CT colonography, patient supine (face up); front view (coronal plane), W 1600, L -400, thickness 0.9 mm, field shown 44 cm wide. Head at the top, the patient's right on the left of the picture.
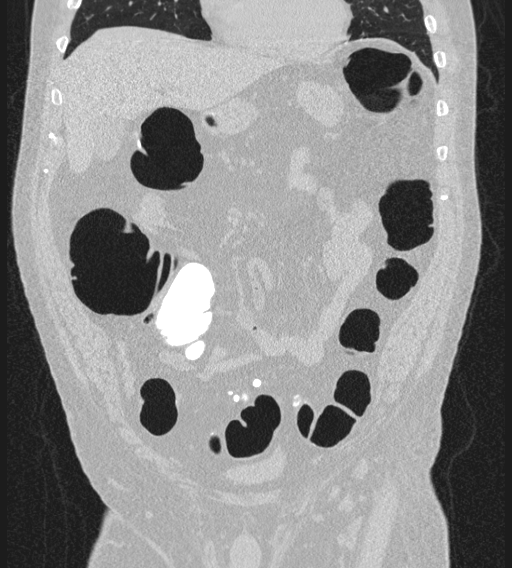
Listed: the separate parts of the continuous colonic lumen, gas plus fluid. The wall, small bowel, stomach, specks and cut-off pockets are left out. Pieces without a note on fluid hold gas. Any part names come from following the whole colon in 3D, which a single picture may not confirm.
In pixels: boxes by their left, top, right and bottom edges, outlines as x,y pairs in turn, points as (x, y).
The open lumen of the colon shows in 15 places.
1. Colonic loop, on the patient's right: (l=70, t=209, r=159, b=314); 6.1 cm wide.
2. Colonic loop, on the patient's right: (l=131, t=107, r=202, b=189); 4.5 cm wide; gas, with bright residue at its wall.
3. Colonic loop, on the patient's right: (l=140, t=379, r=176, b=434); 3.0 cm wide.
4. Colonic loop, on the patient's right: (l=157, t=264, r=213, b=358); 4.0 cm wide; filled with fluid, contrast-tagged, about 990 HU.
5. Colonic loop, on the patient's right: (l=159, t=254, r=169, b=289); 0.6 cm wide.
6. Colonic loop, on the patient's right: (l=211, t=438, r=219, b=452); 0.7 cm wide.
7. Colonic loop, near the midline: (l=226, t=395, r=279, b=456); 2.6 cm wide.
8. Colonic loop, on the patient's left: (l=298, t=405, r=312, b=437); 1.3 cm wide.
9. Colonic loop, on the patient's left: outline (331,405,346,413,354,422,344,437,332,445,322,446,314,442,311,438,320,415,327,406); 2.7 cm wide.
10. Colonic loop, on the patient's left: (l=334, t=371, r=369, b=415); 2.8 cm wide.
11. Colonic loop, on the patient's left: (l=340, t=309, r=379, b=351); 3.0 cm wide.
12. Colonic loop, on the patient's left: (l=344, t=48, r=410, b=111); 4.0 cm wide.
13. Colonic loop, on the patient's left: (l=377, t=258, r=417, b=298); 2.7 cm wide.
14. Colonic loop, on the patient's left: (l=379, t=181, r=432, b=249); 4.3 cm wide.
15. Colonic loop, on the patient's left: (l=409, t=73, r=421, b=94); 1.0 cm wide.